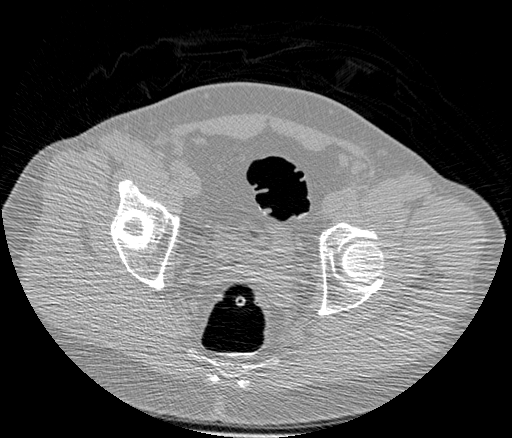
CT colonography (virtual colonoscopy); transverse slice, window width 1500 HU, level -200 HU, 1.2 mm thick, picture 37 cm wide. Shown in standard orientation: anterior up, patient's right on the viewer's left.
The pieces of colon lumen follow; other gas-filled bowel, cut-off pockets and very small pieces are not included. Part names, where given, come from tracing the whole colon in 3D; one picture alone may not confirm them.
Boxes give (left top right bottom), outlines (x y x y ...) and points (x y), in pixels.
Patient supine (face up): fluid settles along the posterior wall.
The slice lies about 12 cm below the iliac crests. The open lumen of the colon shows in 2 places.
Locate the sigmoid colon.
Near the midline, (247 157 309 220), 2.7 cm wide, no fluid.
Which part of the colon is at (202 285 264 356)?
Rectum, 3.4 cm wide, about 10% fluid, tagged bright, near 320 HU, up to 5 mm deep, fluid at (209 350 254 356).